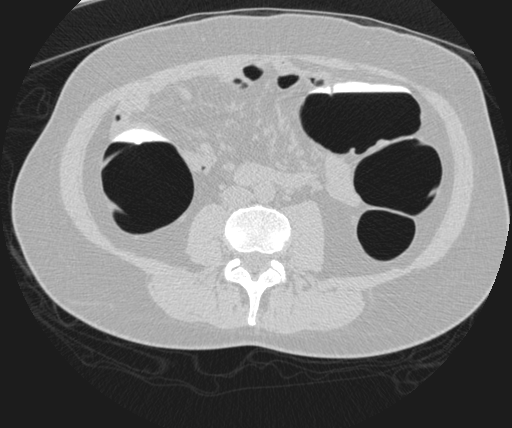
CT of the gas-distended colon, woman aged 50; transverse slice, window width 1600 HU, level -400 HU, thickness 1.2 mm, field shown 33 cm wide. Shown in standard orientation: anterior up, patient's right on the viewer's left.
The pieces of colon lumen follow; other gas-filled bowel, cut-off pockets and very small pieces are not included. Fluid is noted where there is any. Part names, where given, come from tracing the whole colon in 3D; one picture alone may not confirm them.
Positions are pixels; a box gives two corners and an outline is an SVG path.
The fluid lies against the anterior wall of the bowel, so the patient is prone (face down).
Height: about 3 cm above the top of the iliac crests. The open lumen of the colon shows in 4 places.
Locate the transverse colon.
On the patient's left, x1=301 y1=82 x2=419 y2=153, 4.2 cm wide, 15% of it is fluid, tagged bright, near 640 HU, up to 10 mm deep, fluid at x1=311 y1=82 x2=409 y2=96; on the patient's left, x1=354 y1=139 x2=441 y2=214, 4.2 cm wide.
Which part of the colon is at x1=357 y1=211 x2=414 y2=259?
Descending colon, 3.0 cm wide.
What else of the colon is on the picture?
Ascending colon, on the patient's right, x1=102 y1=129 x2=193 y2=232, 5.0 cm wide, about 10% fluid, tagged bright, near 620 HU, up to 11 mm deep, fluid at x1=113 y1=129 x2=168 y2=145.